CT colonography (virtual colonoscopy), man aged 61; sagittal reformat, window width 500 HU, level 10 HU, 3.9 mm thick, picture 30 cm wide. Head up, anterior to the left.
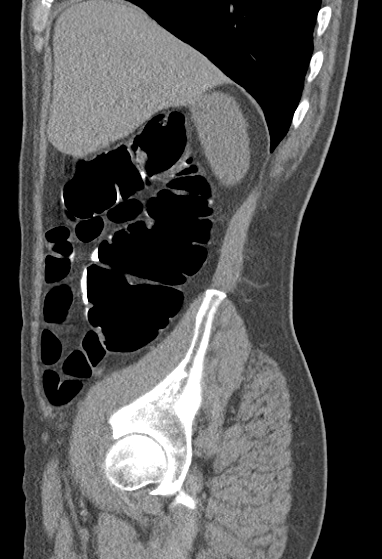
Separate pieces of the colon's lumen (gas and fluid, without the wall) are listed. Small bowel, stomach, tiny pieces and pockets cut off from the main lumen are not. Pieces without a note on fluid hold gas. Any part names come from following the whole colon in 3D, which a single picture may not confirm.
Positions are pixels; a box gives two corners and an outline is an SVG path.
The fluid lies against the front wall of the bowel, so the patient is prone (face down).
The plane lies 8 cm right of the midline. Colon lumen: 4 pieces.
1. Transverse colon near the right colic (hepatic) flexure: outline M124 149L142 185L124 198L114 179V202L99 212L90 208L89 216H77L65 203V186L75 177L82 163L87 164Z; 3.2 cm wide; gas, with bright residue at its wall.
2. Stretch from the ascending colon to the cecum: outline M162 190L205 200L209 213L195 218L209 221L207 238L189 242L205 255L196 270H181L183 281L172 284L123 267L127 285L170 288L181 300L153 338L131 350L109 349L103 328L89 317L95 304L84 301V270L114 269L99 257L104 241L115 243L114 233L132 235L129 226L139 221L155 229L158 220L149 204Z; 4.6 cm wide; under 5% fluid, tagged (560 HU), up to 6 mm deep, fluid at x1=82 y1=270 x2=89 y2=301.
3. Right colic (hepatic) flexure: outline M175 113L182 117L184 142L181 151L168 167L150 174L148 169L149 155L137 137L141 135L149 123L150 125L156 123L162 127H167L171 115Z; 2.8 cm wide.
4. Ascending colon near the right colic (hepatic) flexure: outline M194 176L202 178L206 183L207 191L205 194L204 192L199 190L197 191L194 189L175 187L169 185L176 179Z; 1.1 cm wide.